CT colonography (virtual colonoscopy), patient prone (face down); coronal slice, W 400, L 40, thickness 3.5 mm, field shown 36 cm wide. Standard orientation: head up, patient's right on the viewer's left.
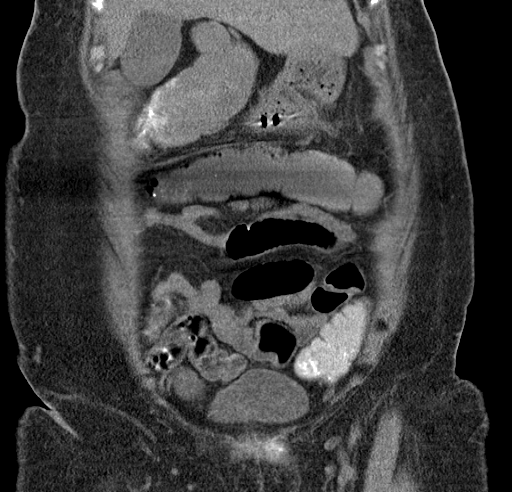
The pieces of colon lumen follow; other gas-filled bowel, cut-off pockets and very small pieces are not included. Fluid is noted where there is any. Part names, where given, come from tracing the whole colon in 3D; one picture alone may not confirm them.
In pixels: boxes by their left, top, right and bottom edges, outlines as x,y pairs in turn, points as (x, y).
Colon lumen: 3 pieces.
| Part | Side | Place | Width | Content |
| --- | --- | --- | --- | --- |
| transverse colon | on the patient's right | outline (171,81,186,91,186,97,222,97,229,107,240,111,223,130,202,133,192,145,156,147,153,152,146,152,137,147,129,132,122,130,145,120,142,112,154,91) | 3.8 cm | filled with fluid, untagged (70 HU) |
| transverse colon | across the midline | outline (252,142,280,148,276,154,322,154,341,159,355,169,373,170,385,188,385,199,373,209,357,210,304,203,277,190,259,190,256,194,237,190,227,202,211,198,149,198,154,195,152,186,156,178,164,175,168,167,191,167,200,159,217,155,221,146,242,150) | 3.6 cm | fluid-filled, almost no gas, not tagged, about 20 HU |
| junction of the sigmoid and descending colon | on the patient's left | outline (355,301,367,301,377,308,369,314,368,324,372,328,361,345,362,352,351,360,347,373,334,382,297,376,293,367,298,354,309,342,317,340,330,318,337,317,347,304) | 3.1 cm | fluid-filled, almost no gas, about 140 HU |